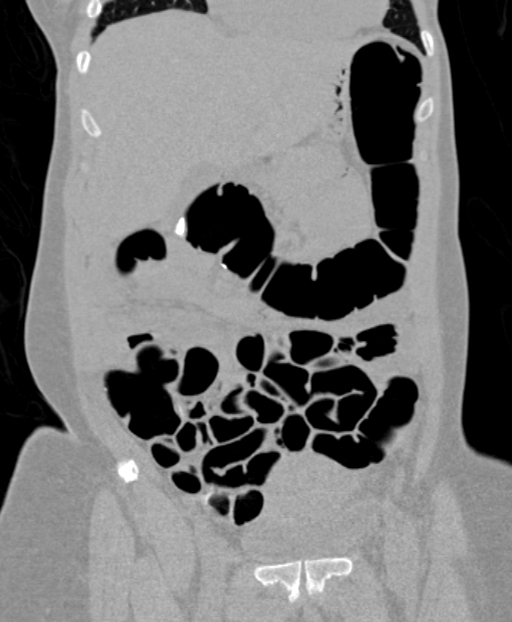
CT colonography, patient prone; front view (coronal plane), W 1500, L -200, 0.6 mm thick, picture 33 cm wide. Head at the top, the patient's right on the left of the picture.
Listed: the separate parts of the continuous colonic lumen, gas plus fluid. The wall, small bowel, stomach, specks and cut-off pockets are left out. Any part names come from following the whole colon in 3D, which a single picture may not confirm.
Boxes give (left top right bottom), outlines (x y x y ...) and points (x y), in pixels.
Colon lumen: 4 pieces.
1. Cecum, on the patient's right: outline (148 347 155 347 160 360 174 360 177 365 174 379 161 385 179 422 172 433 142 438 129 427 131 414 122 416 114 407 106 374 113 369 138 374 141 371 139 354); 2.8 cm wide; a trace of fluid.
2. Transverse colon, near the midline: outline (227 183 243 186 258 200 273 233 268 253 273 266 258 289 252 288 253 279 265 258 246 277 223 263 225 254 238 243 238 236 216 252 204 250 199 244 195 247 187 239 187 213 191 205 213 186 217 185 215 193 220 197); 3.3 cm wide; gas, with bright residue at its wall.
3. Transverse colon, on the patient's left: outline (368 239 375 240 404 268 401 284 394 291 381 297 373 294 367 305 354 306 336 319 322 319 317 314 286 314 262 297 280 265 309 265 310 278 316 281 320 262); 3.5 cm wide; gas only.
4. Left colic (splenic) flexure running into the transverse colon, on the patient's left: (350 42 420 258); 4.2 cm wide; filled with gas.